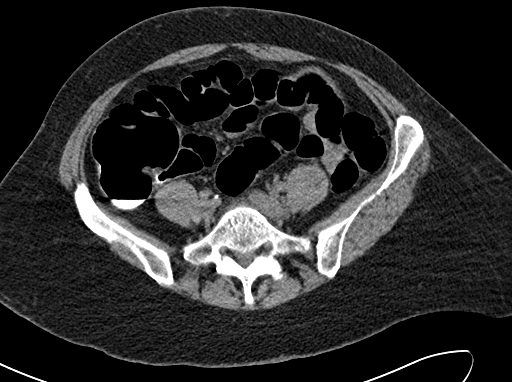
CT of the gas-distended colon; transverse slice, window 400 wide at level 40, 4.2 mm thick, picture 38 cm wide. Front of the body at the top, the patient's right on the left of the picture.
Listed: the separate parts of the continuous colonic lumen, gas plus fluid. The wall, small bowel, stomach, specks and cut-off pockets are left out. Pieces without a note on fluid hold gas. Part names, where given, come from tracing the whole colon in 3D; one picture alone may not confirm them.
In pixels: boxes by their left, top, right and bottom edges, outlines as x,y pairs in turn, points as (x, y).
Patient supine (lying on the back): fluid settles along the back wall.
Height: about 3 cm below the top of the iliac crests. Colon lumen: 4 pieces.
Cecum, on the patient's right, at outline (121,107,129,107,143,117,169,122,177,136,175,152,166,165,146,163,139,168,139,175,149,180,150,189,142,202,131,207,116,204,105,190,102,165,94,153,94,138,103,123,128,133,140,126,138,121,115,117,114,111): 3.4 cm wide, 5% of it is fluid, tagged bright, near 710 HU, up to 8 mm deep, fluid at (l=112, t=197, r=144, b=207). Sigmoid colon, near the midline, at outline (254,139,272,148,275,155,265,165,257,166,252,171,250,181,239,191,234,193,223,191,217,183,220,165,233,154,236,148,240,147,245,150,247,141): 2.5 cm wide. Sigmoid colon, near the midline, at outline (281,114,292,116,297,123,295,128,294,142,289,148,286,148,276,137,268,133,263,128,263,124,267,118): 1.9 cm wide. Sigmoid-descending junction, on the patient's left, at outline (349,114,355,114,368,120,374,131,370,135,371,139,379,138,383,143,384,155,380,163,374,168,366,168,360,164,355,153,357,149,355,147,351,148,344,137,343,122): 2.1 cm wide.